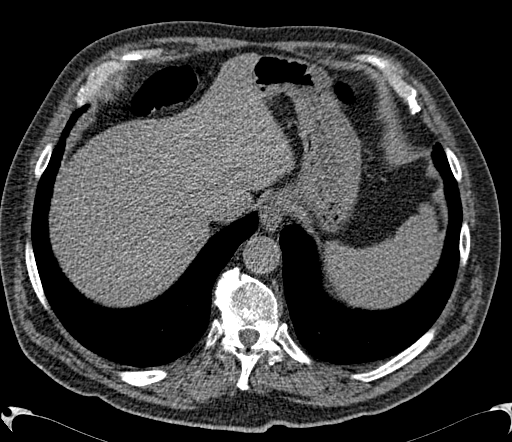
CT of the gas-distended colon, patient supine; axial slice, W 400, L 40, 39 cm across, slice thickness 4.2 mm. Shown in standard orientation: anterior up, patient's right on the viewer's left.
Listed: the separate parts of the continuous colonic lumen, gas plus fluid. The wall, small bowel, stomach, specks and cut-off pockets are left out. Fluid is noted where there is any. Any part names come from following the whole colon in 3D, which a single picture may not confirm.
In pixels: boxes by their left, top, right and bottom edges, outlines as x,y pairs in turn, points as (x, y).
Level: about 16 cm above the top of the iliac crests. One piece of colon lumen.
1. Transverse colon, on the patient's right: outline (172,68,186,69,193,74,195,81,192,90,177,101,164,103,158,99,158,106,148,97,151,107,149,106,146,112,141,113,135,102,142,91,148,97,144,91,145,85,158,73); 2.5 cm wide.